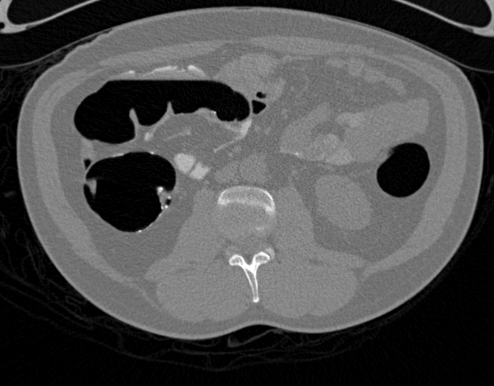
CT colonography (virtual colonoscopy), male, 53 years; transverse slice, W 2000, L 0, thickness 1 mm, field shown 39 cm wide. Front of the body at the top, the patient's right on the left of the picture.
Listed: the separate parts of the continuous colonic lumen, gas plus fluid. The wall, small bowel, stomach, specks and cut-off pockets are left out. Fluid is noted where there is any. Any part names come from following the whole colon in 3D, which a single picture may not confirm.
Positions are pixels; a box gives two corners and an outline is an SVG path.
The fluid lies against the front wall of the bowel, so the patient is prone.
Height: about 6 cm above the top of the iliac crests. Colon lumen: 3 pieces.
1. Transverse colon, on the patient's right: outline M168 66L203 70L211 77L208 82L220 83L241 95L247 102L248 114L241 119H221L216 110L206 106L175 113L168 100L165 111L150 124L140 123L131 107L128 117L133 136L127 140L114 143L88 138L78 130V107L108 82L120 81L117 75Z; 3.8 cm wide; 15% of it is fluid, near 140 HU, up to 12 mm deep, fluid at x1=115 y1=66 x2=211 y2=80.
2. Ascending colon, on the patient's right: x1=84 y1=153 x2=174 y2=231; 4.7 cm wide; gas, with bright residue at its wall.
3. Descending colon, on the patient's left: x1=377 y1=143 x2=428 y2=196; 3.3 cm wide.